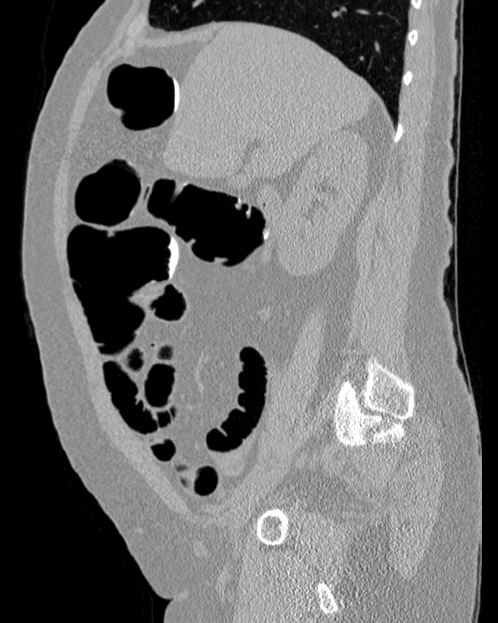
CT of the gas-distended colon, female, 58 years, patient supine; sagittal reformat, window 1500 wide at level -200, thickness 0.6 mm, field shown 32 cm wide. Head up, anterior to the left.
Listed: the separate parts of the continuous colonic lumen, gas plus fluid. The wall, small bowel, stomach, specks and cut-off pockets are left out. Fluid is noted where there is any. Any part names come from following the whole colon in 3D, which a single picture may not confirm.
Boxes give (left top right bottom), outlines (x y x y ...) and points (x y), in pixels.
The plane lies 6 cm right of the midline. Colon lumen: 4 pieces.
1. Colonic loop: outline (81 225 104 231 108 238 140 227 161 229 169 238 167 278 151 279 126 297 140 308 143 317 132 332 131 341 113 353 100 351 105 343 95 341 74 288 77 281 71 277 68 238); 4.2 cm wide; gas-filled; some tagged residue lies along the wall.
2. Colonic loop: (75 160 140 225); 3.4 cm wide.
3. Colonic loop: (108 64 179 130); 3.5 cm wide; about 5% fluid, tagged bright, near 800 HU, up to 5 mm deep, fluid at (172 80 179 110).
4. Colonic loop: outline (161 179 174 183 171 201 187 185 192 185 236 197 233 206 238 211 242 205 247 206 247 211 249 207 263 210 261 214 269 218 268 236 262 237 258 246 234 264 225 264 227 257 214 256 207 261 197 256 192 249 194 237 185 241 175 225 148 209 154 185); 3.4 cm wide; under 5% fluid, up to 5 mm deep, fluid at (262 216 269 238).